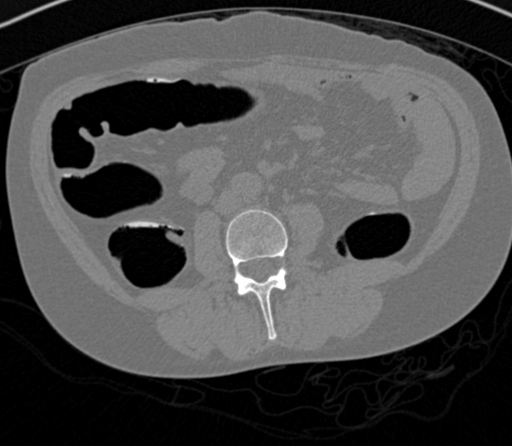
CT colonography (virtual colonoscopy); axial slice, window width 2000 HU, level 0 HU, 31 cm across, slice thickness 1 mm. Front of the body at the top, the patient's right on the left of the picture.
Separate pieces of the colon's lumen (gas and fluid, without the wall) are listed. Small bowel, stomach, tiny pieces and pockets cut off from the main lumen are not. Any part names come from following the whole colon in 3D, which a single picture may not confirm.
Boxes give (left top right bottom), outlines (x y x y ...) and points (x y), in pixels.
The fluid lies against the front wall of the bowel, so the patient is prone (lying on the front).
Height: about 3 cm above the top of the iliac crests. 4 separate pieces of colon lumen.
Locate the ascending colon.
On the patient's right, (109 221 185 286), 3.3 cm wide, 5% of it is fluid, contrast-tagged, about 520 HU, up to 5 mm deep, fluid at (119 221 161 228).
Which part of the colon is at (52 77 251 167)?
Transverse colon, 3.0 cm wide, a little fluid, contrast-tagged, about 320 HU, up to 4 mm deep, fluid at (140 77 177 83).
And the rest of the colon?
Transverse colon, on the patient's right, (61 164 160 217), 2.8 cm wide, gas only.
Descending colon, on the patient's left, (345 214 409 258), 2.5 cm wide, gas only.